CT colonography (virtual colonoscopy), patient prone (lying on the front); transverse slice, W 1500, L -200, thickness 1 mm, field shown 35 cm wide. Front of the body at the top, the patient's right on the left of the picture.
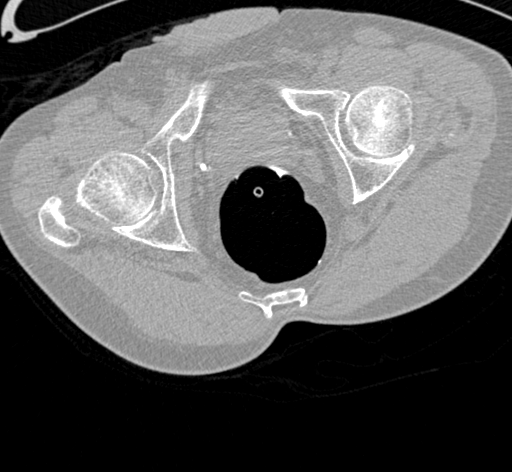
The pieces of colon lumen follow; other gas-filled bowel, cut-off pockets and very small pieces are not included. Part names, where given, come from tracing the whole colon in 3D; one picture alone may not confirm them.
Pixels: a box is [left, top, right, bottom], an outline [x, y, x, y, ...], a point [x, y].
The slice lies about 15 cm below the iliac crests. One piece of colon lumen.
1. Rectum, near the midline: [220, 167, 325, 282]; 6.2 cm wide; under 5% fluid, contrast-tagged, about 860 HU, up to 6 mm deep, fluid at [275, 168, 287, 176].